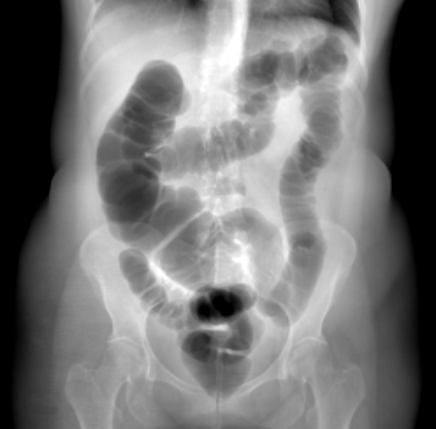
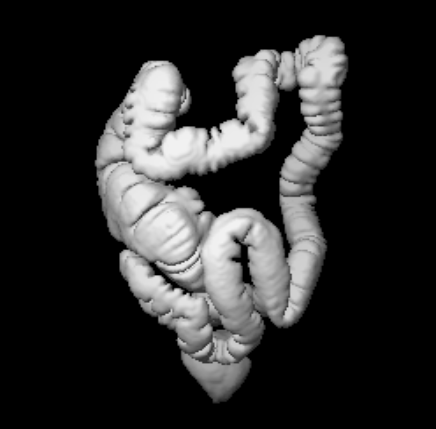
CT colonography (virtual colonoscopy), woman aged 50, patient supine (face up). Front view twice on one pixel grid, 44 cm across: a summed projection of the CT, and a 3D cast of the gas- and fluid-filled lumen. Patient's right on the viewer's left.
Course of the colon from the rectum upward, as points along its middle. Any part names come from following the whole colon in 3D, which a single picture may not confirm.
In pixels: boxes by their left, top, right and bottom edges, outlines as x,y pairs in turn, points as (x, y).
Rectum: (217, 393) -> (203, 358) -> (228, 340) -> (238, 327).
Upper rectum or lowest sigmoid colon: (238, 327) -> (215, 306) -> (205, 300).
Sigmoid colon: (205, 300) -> (240, 299) -> (233, 298) -> (196, 313) -> (163, 310) -> (141, 281) -> (132, 265) -> (152, 288) -> (187, 306) -> (194, 334) -> (200, 349) -> (233, 350) -> (249, 332) -> (234, 305) -> (222, 273) -> (223, 234) -> (254, 225) -> (268, 258) -> (268, 293) -> (279, 303) -> (287, 295).
Junction of the sigmoid and descending colon: (287, 295) -> (305, 263) -> (303, 231) -> (299, 215).
Descending colon: (299, 215) -> (297, 180) -> (314, 148) -> (327, 120) -> (319, 90) -> (327, 73).
Left colic (splenic) flexure: (327, 73) -> (322, 57) -> (287, 70).
Transverse colon: (287, 70) -> (260, 66) -> (258, 92) -> (262, 132) -> (233, 146) -> (196, 155) -> (159, 165) -> (145, 137) -> (150, 108).
Right colic (hepatic) flexure: (150, 108) -> (162, 86) -> (150, 103).
Ascending colon: (150, 103) -> (131, 134) -> (126, 170) -> (129, 196) -> (134, 204).
Upper cecum or lowest ascending colon: (134, 204) -> (161, 225).
Cecum: (161, 225) -> (186, 249) -> (189, 256).
Length along the centre, lowest rectum to cecum: 194 cm. Gas 2,300 mL, fluid 30 mL. Most fluid lies in the ascending colon (20 mL). Widest in the ascending colon, 5.1 cm. Above the iliac crests, the splenic flexure rises 16 cm and the hepatic flexure 13 cm.